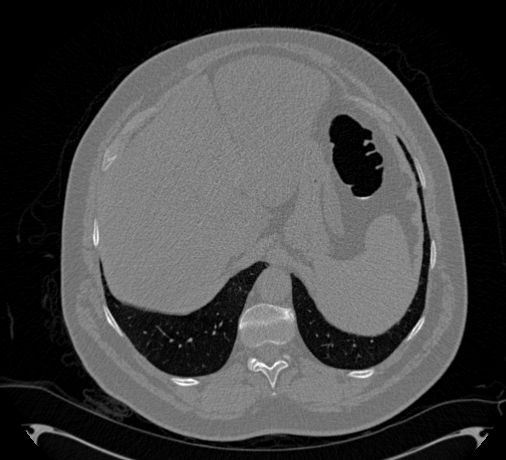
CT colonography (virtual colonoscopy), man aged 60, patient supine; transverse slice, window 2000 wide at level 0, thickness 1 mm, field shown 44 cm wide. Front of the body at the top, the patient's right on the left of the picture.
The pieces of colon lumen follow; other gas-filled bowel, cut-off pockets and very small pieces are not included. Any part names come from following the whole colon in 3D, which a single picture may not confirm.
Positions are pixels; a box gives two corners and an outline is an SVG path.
Height: about 16 cm above the top of the iliac crests. One piece of colon lumen.
1. Splenic flexure, on the patient's left: x1=330 y1=115 x2=382 y2=196; 2.8 cm wide; filled with gas.
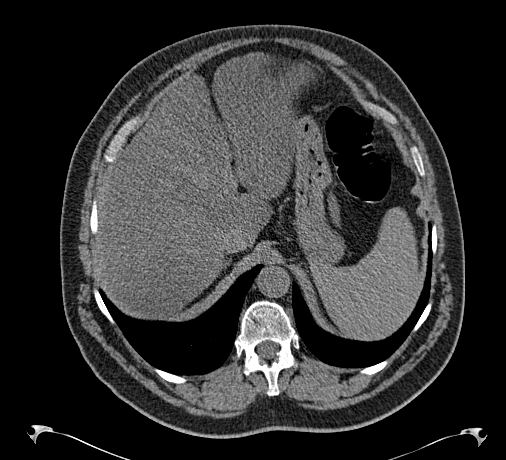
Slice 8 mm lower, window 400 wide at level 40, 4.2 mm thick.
Colon lumen: 3 pieces.
1. Splenic flexure, on the patient's left: x1=327 y1=108 x2=370 y2=150; 3.1 cm wide; gas-filled, no fluid.
2. Splenic flexure, on the patient's left: x1=334 y1=151 x2=361 y2=163; 0.6 cm wide; filled with gas.
3. Splenic flexure, on the patient's left: x1=339 y1=155 x2=388 y2=199; 2.8 cm wide; gas only.
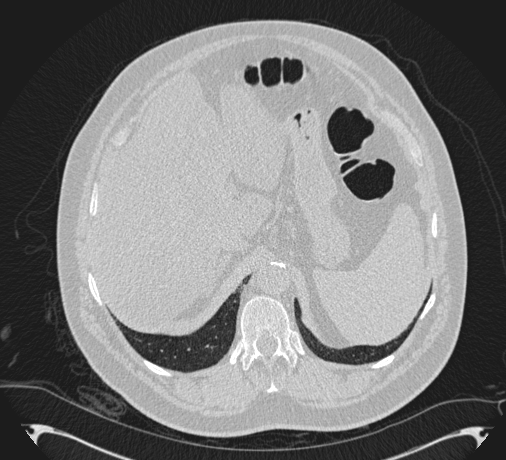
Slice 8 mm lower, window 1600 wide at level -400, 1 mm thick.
The open lumen of the colon shows in 6 places.
1. Transverse colon, near the midline: x1=245 y1=67 x2=258 y2=83; 1.1 cm wide; no fluid.
2. Transverse colon, near the midline: x1=261 y1=58 x2=280 y2=85; 1.6 cm wide; gas only.
3. Transverse colon, near the midline: x1=283 y1=58 x2=302 y2=82; 1.6 cm wide; no fluid.
4. Splenic flexure, on the patient's left: x1=328 y1=107 x2=373 y2=152; 3.2 cm wide; gas-filled, no fluid.
5. Splenic flexure, on the patient's left: x1=341 y1=160 x2=357 y2=172; 0.5 cm wide; filled with gas.
6. Descending colon running into the splenic flexure, on the patient's left: x1=344 y1=159 x2=394 y2=199; 3.0 cm wide; no fluid.